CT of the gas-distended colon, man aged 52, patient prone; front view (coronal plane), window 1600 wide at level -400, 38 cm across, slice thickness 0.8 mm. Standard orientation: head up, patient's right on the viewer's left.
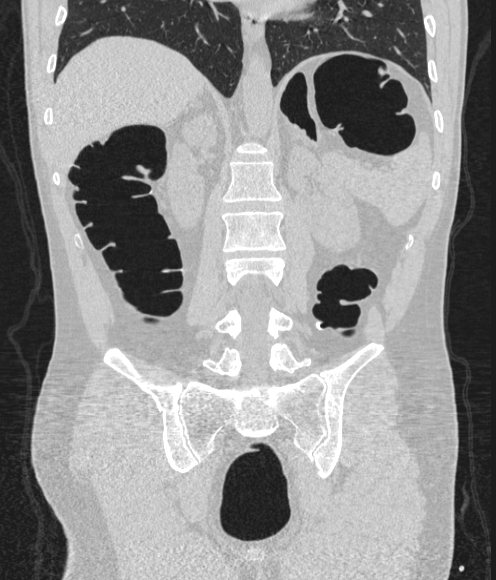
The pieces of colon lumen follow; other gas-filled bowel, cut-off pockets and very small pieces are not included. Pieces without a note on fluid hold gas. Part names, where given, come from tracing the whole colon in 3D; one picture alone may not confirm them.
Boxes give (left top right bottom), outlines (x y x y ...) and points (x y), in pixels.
The open lumen of the colon shows in 4 places.
Hepatic flexure running into the ascending colon, on the patient's right, at outline (135 125 156 127 164 136 165 165 158 178 150 178 152 170 142 164 134 166 142 177 120 178 150 187 130 197 151 195 168 229 166 238 176 243 181 266 160 271 180 272 181 284 159 292 180 292 181 302 166 315 143 312 127 300 116 277 124 270 110 268 103 254 116 243 96 248 91 242 86 229 93 222 83 225 76 209 87 201 74 198 80 188 69 178 73 167 81 168 75 162 85 147 103 146 113 132): 4.1 cm wide. Rectum, near the midline, at (221 444 289 539): 5.0 cm wide. Descending colon, on the patient's left, at (313 266 376 327): 2.4 cm wide, gas-filled; some tagged residue lies along the wall. Descending colon running into the splenic flexure, on the patient's left, at (314 55 414 155): 4.8 cm wide.